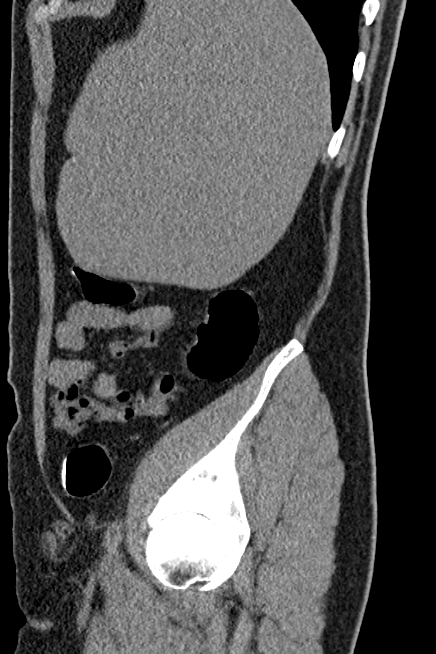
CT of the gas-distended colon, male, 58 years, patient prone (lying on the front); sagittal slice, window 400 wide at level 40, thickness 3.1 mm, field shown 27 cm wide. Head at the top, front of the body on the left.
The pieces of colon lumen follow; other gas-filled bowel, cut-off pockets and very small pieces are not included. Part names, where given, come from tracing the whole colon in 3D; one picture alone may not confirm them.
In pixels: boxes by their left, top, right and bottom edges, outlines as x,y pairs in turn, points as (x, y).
The plane lies 9 cm left of the midline. 3 separate pieces of colon lumen.
| Part | Place | Width | Content |
| --- | --- | --- | --- |
| colon | (l=67, t=449, r=109, b=495) | 2.5 cm | gas, with bright residue at its wall |
| colon | outline (75,269,78,269,85,274,89,274,90,276,98,277,109,284,125,285,132,290,133,296,126,301,119,302,92,301,86,296,83,282) | 1.4 cm | filled with gas |
| colon | (l=191, t=292, r=257, b=379) | 3.0 cm | gas only |